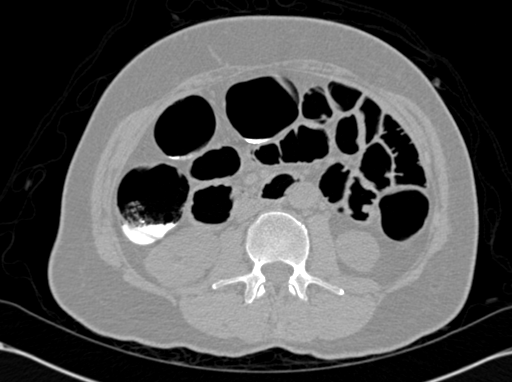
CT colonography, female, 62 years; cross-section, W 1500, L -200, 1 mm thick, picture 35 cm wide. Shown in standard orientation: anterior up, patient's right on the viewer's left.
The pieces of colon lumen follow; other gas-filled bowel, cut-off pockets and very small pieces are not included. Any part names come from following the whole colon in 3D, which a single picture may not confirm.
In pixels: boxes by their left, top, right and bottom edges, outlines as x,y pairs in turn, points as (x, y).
Position: supine, as the fluid layers on the back side.
Height: about 5 cm above the iliac crests. Colon lumen: 4 pieces.
Ascending colon, on the patient's right, at (l=118, t=164, r=188, b=243): 4.2 cm wide, fluid fills about 30%, contrast-tagged, about 670 HU, up to 30 mm deep, fluid at (l=121, t=200, r=180, b=243). Transverse colon, on the patient's right, at (l=155, t=96, r=214, b=159): 3.4 cm wide, a little fluid, tagged (240 HU), up to 5 mm deep, fluid at (l=170, t=153, r=187, b=159). Transverse colon, near the midline, at (l=226, t=77, r=297, b=143): 4.0 cm wide, under 5% fluid, contrast-tagged, about 1260 HU, up to 5 mm deep, fluid at (l=245, t=137, r=268, b=143). Descending colon, on the patient's left, at (l=379, t=191, r=427, b=239): 2.9 cm wide, no fluid.